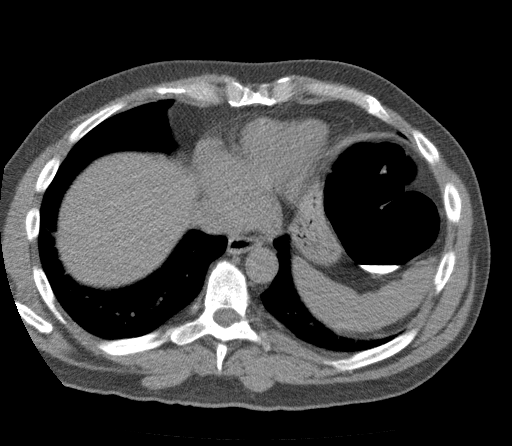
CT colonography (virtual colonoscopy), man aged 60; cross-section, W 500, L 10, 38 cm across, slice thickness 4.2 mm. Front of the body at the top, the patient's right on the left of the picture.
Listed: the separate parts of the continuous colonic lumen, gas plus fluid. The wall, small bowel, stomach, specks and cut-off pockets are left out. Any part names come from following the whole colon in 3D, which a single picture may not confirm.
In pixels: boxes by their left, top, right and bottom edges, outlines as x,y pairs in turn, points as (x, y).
Position: supine (face up), as the fluid layers on the back side.
The slice lies about 22 cm above the top of the iliac crests. Colon lumen: 2 pieces.
1. Splenic flexure running into the transverse colon, on the patient's left: (l=325, t=144, r=437, b=272); 4.5 cm wide; under 5% fluid, contrast-tagged, about 960 HU, up to 7 mm deep, fluid at (l=360, t=263, r=398, b=272).
2. Transverse colon, on the patient's left: (l=402, t=161, r=412, b=179); 0.6 cm wide; gas-filled, no fluid.
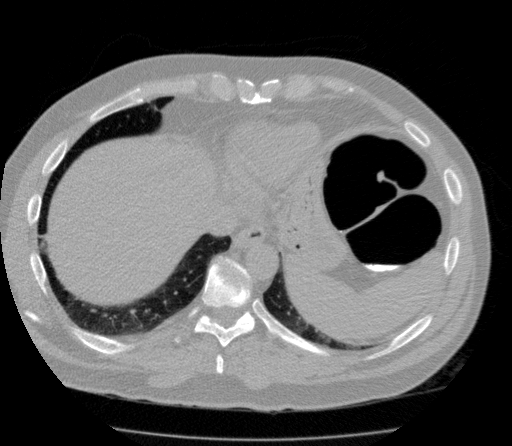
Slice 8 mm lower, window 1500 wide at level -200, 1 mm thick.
Colon lumen: 2 pieces.
1. Splenic flexure running into the transverse colon, on the patient's left: outline (368,135,401,143,421,160,425,173,417,185,404,188,380,169,375,180,392,185,395,195,356,223,340,229,332,222,325,202,327,168,339,146); 4.0 cm wide; gas-filled, no fluid.
2. Splenic flexure, on the patient's left: (l=347, t=195, r=440, b=270); 4.3 cm wide; about 5% fluid, contrast-tagged, about 800 HU, up to 6 mm deep, fluid at (l=365, t=263, r=401, b=270).
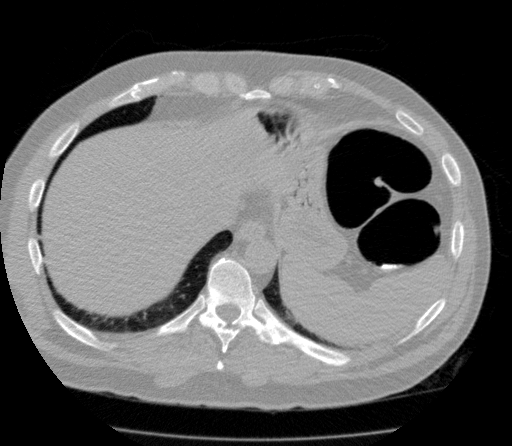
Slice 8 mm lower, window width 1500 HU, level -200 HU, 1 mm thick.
2 separate pieces of colon lumen.
1. Splenic flexure running into the transverse colon, on the patient's left: (l=327, t=130, r=430, b=227); 3.8 cm wide; gas-filled, no fluid.
2. Descending colon near the splenic flexure, on the patient's left: (l=358, t=199, r=439, b=269); 4.4 cm wide; under 5% fluid, tagged bright, near 420 HU, up to 5 mm deep, fluid at (l=378, t=263, r=399, b=269).